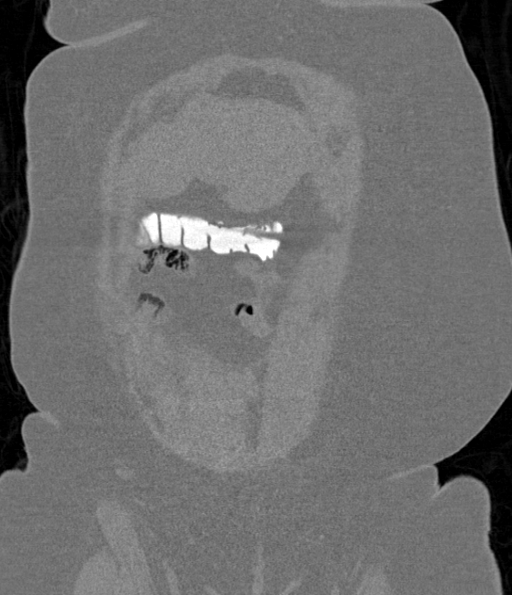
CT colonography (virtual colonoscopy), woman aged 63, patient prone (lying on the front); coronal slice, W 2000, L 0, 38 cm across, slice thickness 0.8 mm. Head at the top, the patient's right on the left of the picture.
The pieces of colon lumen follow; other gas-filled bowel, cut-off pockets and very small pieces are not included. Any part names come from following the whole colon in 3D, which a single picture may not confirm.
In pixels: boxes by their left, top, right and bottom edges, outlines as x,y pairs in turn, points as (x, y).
The open lumen of the colon shows in 2 places.
Transverse colon near the right colic (hepatic) flexure, on the patient's right, at outline (151,213,198,218,217,227,254,226,245,228,244,233,273,239,278,244,273,256,264,259,251,251,220,254,209,246,192,250,183,244,169,245,160,238,154,242,142,233,142,221): 2.3 cm wide, filled with fluid, contrast-tagged, about 960 HU. Transverse colon, near the midline, at (l=257, t=223, r=282, b=231): 0.6 cm wide, fluid-filled, almost no gas, tagged (790 HU).